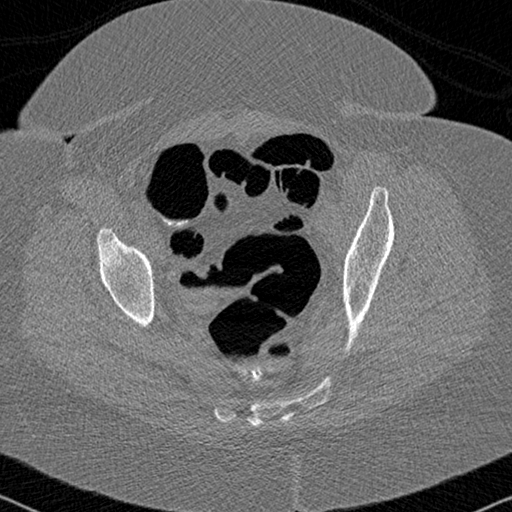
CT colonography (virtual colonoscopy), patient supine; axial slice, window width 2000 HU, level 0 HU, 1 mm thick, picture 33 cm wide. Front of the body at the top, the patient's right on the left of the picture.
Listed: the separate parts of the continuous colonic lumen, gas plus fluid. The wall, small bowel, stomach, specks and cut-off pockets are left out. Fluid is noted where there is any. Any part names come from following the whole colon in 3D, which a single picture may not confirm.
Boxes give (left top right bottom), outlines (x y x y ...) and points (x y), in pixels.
Level: about 9 cm below the top of the iliac crests. 3 separate pieces of colon lumen.
1. Loop of colon, on the patient's right: (147 144 207 224); 3.6 cm wide; a little fluid, contrast-tagged, about 320 HU, up to 6 mm deep, fluid at (165 216 183 224).
2. Loop of colon, across the midline: outline (265 234 303 238 319 265 318 281 296 314 274 306 268 308 273 308 285 323 282 328 269 331 256 352 247 357 224 353 211 335 210 324 238 300 257 302 259 298 251 293 253 286 271 274 282 274 283 267 276 262 270 264 254 272 244 284 223 285 226 292 216 283 204 284 204 290 195 299 189 297 188 286 181 283 181 277 192 272 205 280 211 266 218 271 223 269 226 252 239 240); 3.1 cm wide; a little fluid, untagged (60 HU), up to 10 mm deep, fluid at (186 284 204 299).
3. Loop of colon, near the midline: (235 361 255 376); 0.8 cm wide; fluid-filled, almost no gas, tagged (240 HU).
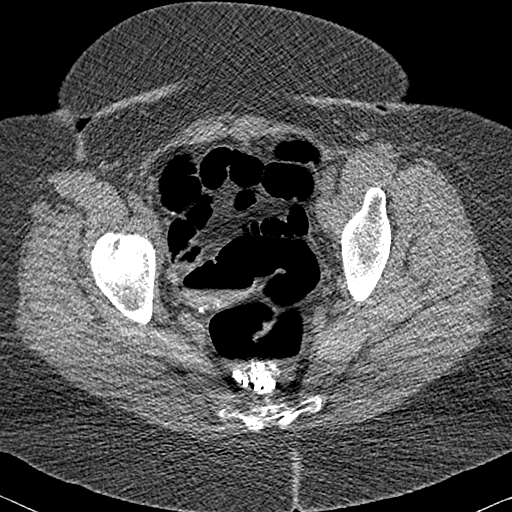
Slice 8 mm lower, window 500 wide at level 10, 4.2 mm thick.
3 separate pieces of colon lumen.
1. Loop of colon, on the patient's right: outline (176 163 177 165 180 163 187 163 190 165 192 171 185 172 178 176 182 178 194 177 199 186 195 195 178 209 167 205 162 200 165 192 165 182 170 178 166 175 170 173 168 172 169 168); 1.7 cm wide.
2. Loop of colon, across the midline: outline (239 238 285 245 301 242 315 260 317 280 303 294 289 294 289 298 284 296 281 300 268 291 273 279 287 273 279 265 239 285 241 294 225 306 192 304 186 295 187 276 207 262 216 266 220 252); 2.6 cm wide; fluid fills about 20%, untagged (100 HU), up to 15 mm deep, fluid at (186 284 242 307).
3. Loop of colon, near the midline: outline (257 306 267 312 258 315 259 326 247 330 254 345 268 337 285 316 290 316 288 314 299 322 292 368 282 372 281 384 268 391 244 386 236 380 225 366 210 329 212 319 222 312 245 311); 2.9 cm wide; 45% of it is fluid, tagged bright, near 240 HU, up to 30 mm deep, fluid at (223 345 294 391).
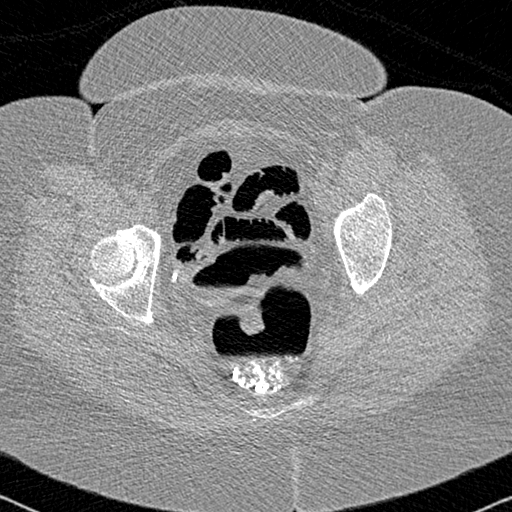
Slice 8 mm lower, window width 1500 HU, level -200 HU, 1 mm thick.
Colon lumen: 2 pieces.
1. Loop of colon, near the midline: outline (253 246 294 251 300 258 288 266 285 263 281 264 269 275 266 274 266 269 257 271 263 272 252 272 243 284 232 284 230 286 237 289 232 292 226 290 229 284 219 283 216 290 212 284 204 282 200 284 200 280 196 282 197 284 193 281 201 270 215 263 217 257 238 248); 2.1 cm wide; a trace of fluid.
2. Loop of colon, near the midline: outline (276 288 299 293 307 301 308 333 290 376 279 387 257 392 239 385 223 366 213 329 219 319 235 319 247 336 262 332 266 327 262 313 266 310 261 301); 3.5 cm wide; about 40% fluid, tagged (280 HU), up to 28 mm deep, fluid at (220 349 299 392).